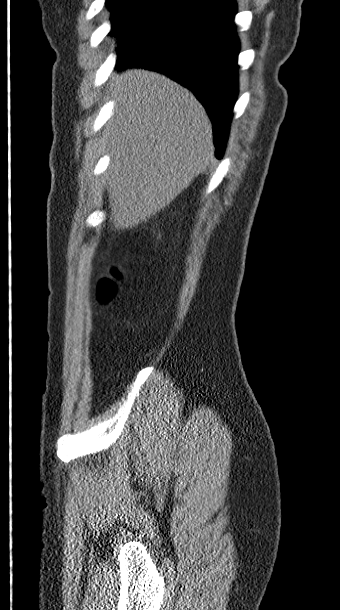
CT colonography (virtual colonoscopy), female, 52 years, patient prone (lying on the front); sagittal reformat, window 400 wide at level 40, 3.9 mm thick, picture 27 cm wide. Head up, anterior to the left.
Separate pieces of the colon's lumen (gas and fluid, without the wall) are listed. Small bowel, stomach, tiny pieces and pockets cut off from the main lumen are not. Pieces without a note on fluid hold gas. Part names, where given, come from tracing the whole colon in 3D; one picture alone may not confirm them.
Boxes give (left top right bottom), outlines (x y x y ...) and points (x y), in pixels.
The plane lies 10 cm right of the midline. Colon lumen: one piece.
| Part | Place | Width |
| --- | --- | --- |
| hepatic flexure | (100 281 110 297) | 0.7 cm |